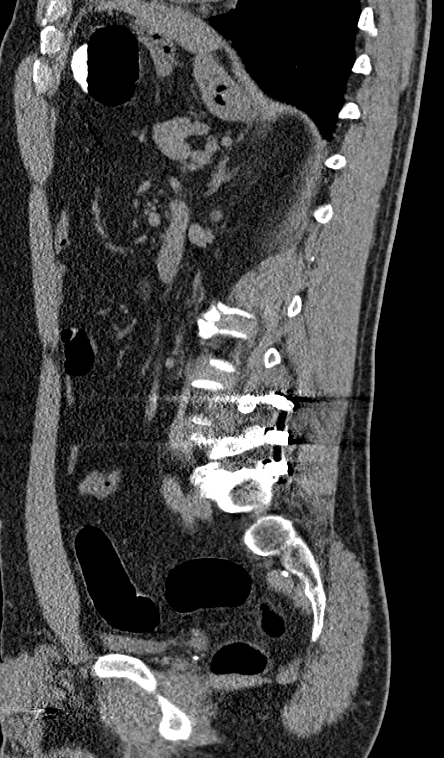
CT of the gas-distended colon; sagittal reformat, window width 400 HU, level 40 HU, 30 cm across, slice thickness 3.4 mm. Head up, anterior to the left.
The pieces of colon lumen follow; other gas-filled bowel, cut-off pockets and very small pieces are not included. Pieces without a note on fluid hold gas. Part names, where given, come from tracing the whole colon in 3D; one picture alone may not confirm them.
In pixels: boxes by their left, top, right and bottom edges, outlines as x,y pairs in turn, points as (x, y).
Position: prone (face down), as the fluid layers on the anterior side.
The plane lies 3 cm left of the midline. Colon lumen: 5 pieces.
1. Transverse colon: (l=72, t=31, r=137, b=103); 3.9 cm wide; 20% of it is fluid, tagged bright, near 620 HU, up to 13 mm deep, fluid at (l=72, t=44, r=90, b=92).
2. Sigmoid colon: outline (90,527,102,533,108,541,133,589,133,598,148,600,155,609,156,621,146,630,115,626,96,606,76,546,78,535); 2.6 cm wide.
3. Upper rectum or lowest sigmoid colon: (l=167, t=559, r=249, b=609); 3.1 cm wide.
4. Rectum: (l=215, t=646, r=262, b=671); 1.6 cm wide.
5. Rectum: (l=266, t=616, r=279, b=632); 0.8 cm wide.